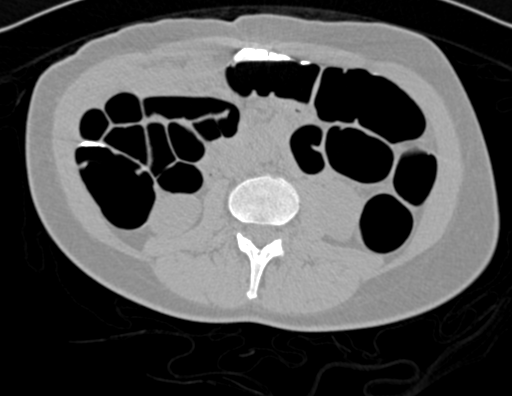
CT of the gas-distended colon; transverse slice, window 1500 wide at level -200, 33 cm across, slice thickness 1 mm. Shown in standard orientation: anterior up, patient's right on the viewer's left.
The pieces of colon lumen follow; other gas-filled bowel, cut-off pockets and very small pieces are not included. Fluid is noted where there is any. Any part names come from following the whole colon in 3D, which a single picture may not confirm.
Boxes give (left top right bottom), outlines (x y x y ...) and points (x y), in pixels.
The fluid lies against the front wall of the bowel, so the patient is prone (lying on the front).
The slice lies about 5 cm above the top of the iliac crests. 6 separate pieces of colon lumen.
| Part | Side | Place | Width | Content |
| --- | --- | --- | --- | --- |
| ascending colon near the right colic (hepatic) flexure | on the patient's right | outline (85 141 97 142 100 148 136 164 138 167 133 171 137 176 146 172 150 177 154 198 140 225 120 227 103 213 80 173 89 161 85 159 78 163 76 159 76 150) | 3.4 cm | under 5% fluid, tagged (1570 HU), up to 4 mm deep, fluid at (82 141 99 146) |
| transverse colon | near the midline | (226 48 318 102) | 2.6 cm | 20% of it is fluid, contrast-tagged, about 1380 HU, up to 10 mm deep, fluid at (236 48 290 62) |
| transverse colon | on the patient's left | outline (327 68 339 68 343 74 361 69 394 84 421 112 422 132 414 138 391 142 362 125 357 117 352 121 320 118 315 100) | 3.2 cm | gas |
| sigmoid colon | on the patient's left | (326 127 392 182) | 2.9 cm | gas |
| descending colon | on the patient's left | (360 194 412 252) | 3.2 cm | gas |
| sigmoid colon | on the patient's left | (394 153 435 204) | 2.5 cm | gas |